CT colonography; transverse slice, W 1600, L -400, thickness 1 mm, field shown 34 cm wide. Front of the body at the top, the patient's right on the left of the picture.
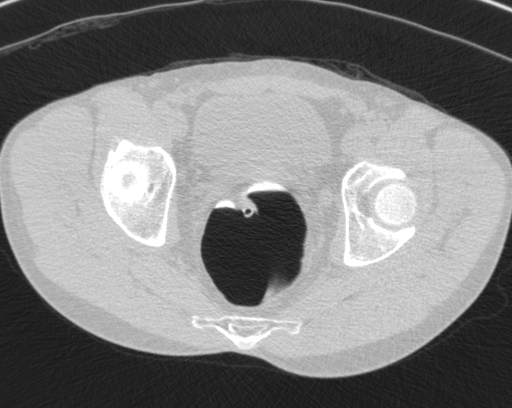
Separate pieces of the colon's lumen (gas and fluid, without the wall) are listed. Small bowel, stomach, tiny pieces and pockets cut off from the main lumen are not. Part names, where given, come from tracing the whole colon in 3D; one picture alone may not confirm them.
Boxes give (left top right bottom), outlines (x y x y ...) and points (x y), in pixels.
Position: prone, as the fluid layers on the front side.
Height: about 13 cm below the iliac crests. The open lumen of the colon shows in one place.
Rectum near the sigmoid colon, near the midline, at (202 182 305 304): 5.0 cm wide, 5% of it is fluid, contrast-tagged, about 430 HU, up to 10 mm deep, fluid at (246 182 286 196) and (214 201 236 211).